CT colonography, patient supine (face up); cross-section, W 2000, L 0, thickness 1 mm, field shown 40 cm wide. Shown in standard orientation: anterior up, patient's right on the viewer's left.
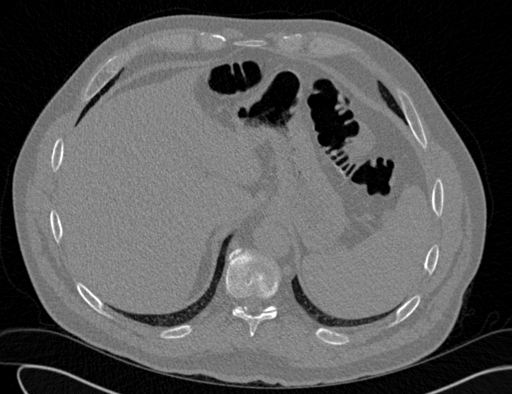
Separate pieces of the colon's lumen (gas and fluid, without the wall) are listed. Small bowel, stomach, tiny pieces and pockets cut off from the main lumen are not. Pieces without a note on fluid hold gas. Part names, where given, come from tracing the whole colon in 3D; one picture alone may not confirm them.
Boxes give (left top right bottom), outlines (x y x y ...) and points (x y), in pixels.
The slice lies about 18 cm above the top of the iliac crests. The open lumen of the colon shows in 3 places.
Transverse colon, near the midline, at (209 61 260 93): 1.7 cm wide. Left colic (splenic) flexure running into the transverse colon, on the patient's left, at outline (318 80 329 81 337 92 333 108 339 116 348 110 352 113 352 116 345 119 342 124 345 126 354 121 358 126 354 135 346 136 342 145 330 150 331 145 322 145 319 142 320 133 315 129 315 122 311 115 312 109 308 103 311 95 322 91 314 87): 2.1 cm wide. Left colic (splenic) flexure, on the patient's left, at outline (378 158 382 159 381 163 385 167 387 166 388 160 390 160 393 164 387 181 389 189 388 192 384 194 380 191 370 194 368 192 368 186 365 182 359 183 353 181 352 177 354 173 368 161 371 167 376 168): 1.7 cm wide.
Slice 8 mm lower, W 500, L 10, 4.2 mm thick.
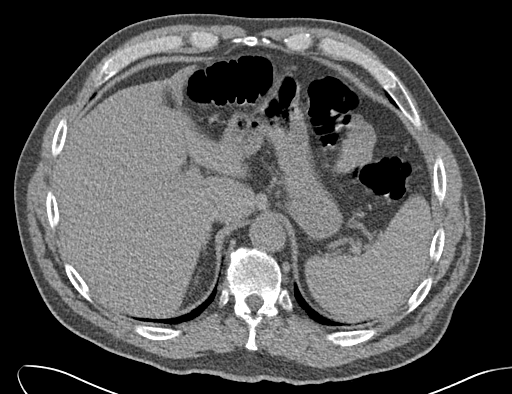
The open lumen of the colon shows in 3 places.
Transverse colon, near the midline, at (189 57 271 103): 2.6 cm wide. Transverse colon near the left colic (splenic) flexure, on the patient's left, at outline (328 77 335 79 344 86 355 97 355 101 350 105 347 99 347 93 343 92 340 97 340 103 345 112 331 106 327 111 327 117 330 122 324 121 314 124 312 121 317 118 309 113 312 106 309 88 314 82 317 82 321 86 329 84 331 82 325 79): 1.8 cm wide. Descending colon running into the left colic (splenic) flexure, on the patient's left, at outline (393 158 399 160 397 169 400 173 403 172 404 167 408 168 408 171 402 179 404 190 398 197 391 195 395 188 394 184 391 185 386 192 383 191 384 187 381 184 378 184 376 186 376 191 372 186 363 182 360 176 365 167 377 165 384 159 385 166 388 168 390 167): 1.6 cm wide.
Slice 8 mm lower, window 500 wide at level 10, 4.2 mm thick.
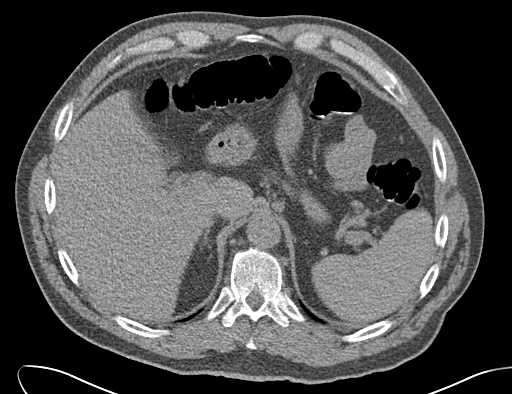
Colon lumen: 5 pieces.
Right colic (hepatic) flexure, on the patient's right, at (147 81 166 108): 1.5 cm wide. Transverse colon near the right colic (hepatic) flexure, on the patient's right, at (174 87 193 109): 1.1 cm wide. Transverse colon, near the midline, at (190 56 289 107): 3.0 cm wide. Transverse colon near the left colic (splenic) flexure, on the patient's left, at (311 73 359 113): 2.5 cm wide, gas, with bright residue at its wall. Descending colon near the left colic (splenic) flexure, on the patient's left, at outline (402 160 409 163 404 175 408 177 412 170 416 170 418 176 413 181 412 189 405 199 403 201 397 201 397 198 400 195 399 189 395 190 391 197 386 197 385 188 377 184 375 181 380 167 392 167): 1.8 cm wide.